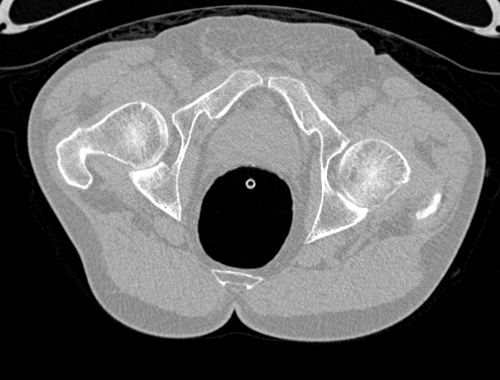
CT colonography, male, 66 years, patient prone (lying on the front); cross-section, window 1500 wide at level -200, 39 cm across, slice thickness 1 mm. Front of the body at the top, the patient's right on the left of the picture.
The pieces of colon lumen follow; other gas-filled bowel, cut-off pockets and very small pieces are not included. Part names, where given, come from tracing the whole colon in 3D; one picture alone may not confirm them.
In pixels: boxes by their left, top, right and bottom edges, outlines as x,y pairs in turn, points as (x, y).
Level: about 16 cm below the iliac crests. The open lumen of the colon shows in one place.
1. Rectum, near the midline: (l=198, t=167, r=291, b=267); 7.0 cm wide; gas only.